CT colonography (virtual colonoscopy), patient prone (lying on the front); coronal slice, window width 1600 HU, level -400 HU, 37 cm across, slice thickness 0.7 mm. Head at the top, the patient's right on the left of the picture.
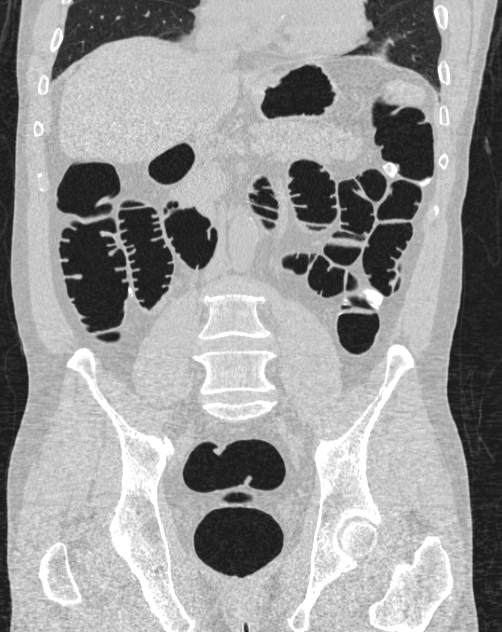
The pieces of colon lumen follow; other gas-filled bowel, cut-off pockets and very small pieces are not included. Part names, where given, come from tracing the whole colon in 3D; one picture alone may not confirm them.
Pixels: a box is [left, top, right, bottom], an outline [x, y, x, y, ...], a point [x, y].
9 separate pieces of colon lumen.
1. Hepatic flexure, on the patient's right: [57, 163, 119, 216]; 3.1 cm wide; gas only.
2. Ascending colon, on the patient's right: [60, 219, 127, 331]; 3.6 cm wide; no fluid.
3. Ascending colon, on the patient's right: [98, 333, 118, 340]; 0.6 cm wide; filled with gas.
4. Rectosigmoid region, across the midline: [183, 440, 284, 491]; 2.9 cm wide; gas only.
5. Rectum, across the midline: [194, 508, 282, 576]; 5.0 cm wide; gas only.
6. Rectum, near the midline: [224, 493, 248, 502]; 0.7 cm wide; gas-filled, no fluid.
7. Descending colon near the sigmoid colon, on the patient's left: [338, 314, 378, 353]; 2.6 cm wide; gas-filled, no fluid.
8. Descending colon, on the patient's left: [351, 299, 369, 307]; 0.4 cm wide; no fluid.
9. Descending colon near the splenic flexure, on the patient's left: [373, 102, 433, 179]; 3.3 cm wide; gas, with bright residue at its wall.